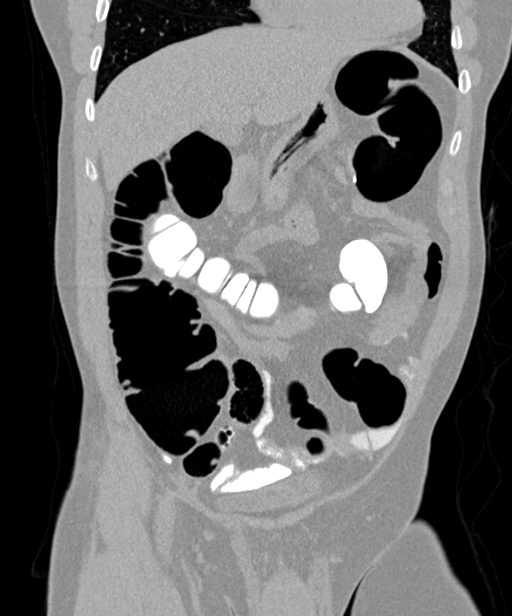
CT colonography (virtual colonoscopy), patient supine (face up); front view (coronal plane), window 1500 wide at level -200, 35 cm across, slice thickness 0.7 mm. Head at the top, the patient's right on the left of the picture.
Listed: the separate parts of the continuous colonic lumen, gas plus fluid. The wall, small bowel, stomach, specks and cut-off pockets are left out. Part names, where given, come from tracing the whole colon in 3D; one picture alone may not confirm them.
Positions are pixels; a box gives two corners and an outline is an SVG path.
Colon lumen: 13 pieces.
| Part | Side | Place | Width | Content |
| --- | --- | --- | --- | --- |
| ascending colon | on the patient's right | x1=108 y1=252 x2=141 y2=277 | 1.4 cm | filled with gas |
| stretch from the ascending colon to the cecum | on the patient's right | outline M135 279H145L156 287L165 281L172 288L169 296L178 289L192 296L200 315L188 321L196 324L191 334L197 336L203 324L213 330L212 352L189 363L184 370H199L211 361L220 362L226 370V390L215 403L218 411L202 433L194 428L183 433L195 442L182 453L164 450L148 435L126 401L127 396L142 389L129 385V378L119 380L118 363L122 358L117 354L114 329L110 327L108 295L134 292L138 285H112Z | 5.2 cm | no fluid |
| ascending colon | on the patient's right | x1=111 y1=219 x2=140 y2=244 | 1.5 cm | gas-filled, no fluid |
| hepatic flexure running into the ascending colon | on the patient's right | x1=115 y1=160 x2=166 y2=218 | 2.4 cm | gas only |
| transverse colon | on the patient's right | x1=149 y1=215 x2=203 y2=277 | 3.0 cm | fluid-filled, almost no gas, tagged (1040 HU) |
| hepatic flexure | on the patient's right | x1=166 y1=131 x2=231 y2=217 | 4.1 cm | filled with gas |
| transverse colon | near the midline | x1=198 y1=258 x2=230 y2=292 | 1.8 cm | filled with fluid, contrast-tagged, about 1010 HU |
| transverse colon | near the midline | outline M240 273L247 275L248 280L253 281L256 287L266 283L275 290L277 305L271 314L265 316L254 315L248 309L243 311L236 303H231L223 298L222 290L233 276Z | 2.1 cm | filled with fluid, tagged (1040 HU) |
| sigmoid colon | on the patient's left | outline M293 383H298L303 386L306 402L321 412L325 419V428H305L298 424L301 418L300 416H292V404L289 400V389Z | 1.4 cm | gas-filled, no fluid |
| sigmoid colon | on the patient's left | x1=307 y1=438 x2=322 y2=452 | 0.9 cm | gas only |
| sigmoid colon | on the patient's left | outline M347 348L357 355L353 367L365 358L382 365L402 384L405 392L402 409L392 423L368 425L361 416L358 403L347 400L333 387L323 368V360L333 350Z | 3.2 cm | no fluid |
| transverse colon | on the patient's left | x1=330 y1=239 x2=384 y2=311 | 2.8 cm | fluid-filled, almost no gas, tagged (1050 HU) |
| transverse colon near the left colic (splenic) flexure | on the patient's left | outline M374 50L398 53L417 70L413 77L390 76L386 82L388 93L382 100L413 85L436 109L440 123L438 147L416 182L401 195L387 200L363 195L357 185L353 159L358 146L370 137H383L392 149L397 147L400 137L387 134L379 124V117L395 105L385 104L369 114H360L339 99L335 88L338 75L348 62Z | 3.6 cm | gas only |